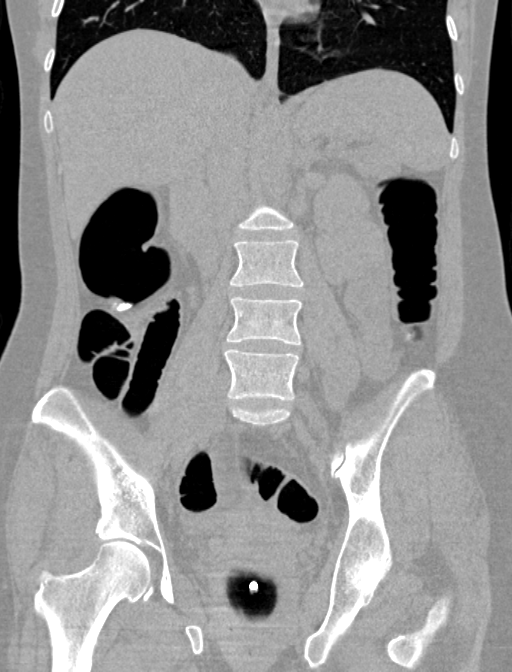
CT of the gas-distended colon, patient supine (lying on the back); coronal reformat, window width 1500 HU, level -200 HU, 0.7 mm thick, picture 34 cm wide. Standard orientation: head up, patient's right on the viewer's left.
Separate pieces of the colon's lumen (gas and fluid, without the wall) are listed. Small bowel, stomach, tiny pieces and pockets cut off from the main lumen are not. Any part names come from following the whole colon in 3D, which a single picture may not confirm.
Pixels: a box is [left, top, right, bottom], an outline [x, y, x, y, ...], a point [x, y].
The open lumen of the colon shows in 5 places.
1. Right colic (hepatic) flexure running into the cecum-ascending junction, on the patient's right: [79, 188, 169, 302]; 4.3 cm wide; filled with gas.
2. Rectum, near the midline: outline [241, 578, 255, 578, 248, 584, 248, 592, 250, 594, 257, 593, 259, 590, 257, 579, 270, 585, 274, 596, 271, 599, 271, 607, 266, 608, 265, 610, 264, 608, 261, 608, 257, 613, 253, 613, 250, 611, 252, 610, 251, 608, 244, 608, 243, 605, 239, 604, 237, 602, 238, 600, 234, 598, 235, 596, 232, 596, 231, 593, 234, 589, 233, 587, 236, 586, 234, 584, 237, 579]; 1.2 cm wide; gas-filled; some tagged residue lies along the wall.
3. Sigmoid colon, near the midline: outline [256, 464, 259, 467, 259, 473, 263, 472, 268, 467, 270, 467, 271, 469, 279, 470, 280, 474, 283, 476, 275, 488, 274, 492, 266, 499, 264, 499, 259, 492, 260, 487, 258, 478, 254, 478, 253, 481, 251, 480, 251, 475]; 1.4 cm wide; no fluid.
4. Sigmoid colon, near the midline: outline [292, 479, 303, 488, 307, 495, 316, 503, 317, 510, 315, 516, 310, 520, 299, 522, 298, 520, 292, 519, 278, 507, 280, 493, 285, 485]; 2.0 cm wide; gas only.
5. Descending colon near the splenic flexure, on the patient's left: [380, 179, 436, 322]; 3.5 cm wide; filled with gas.